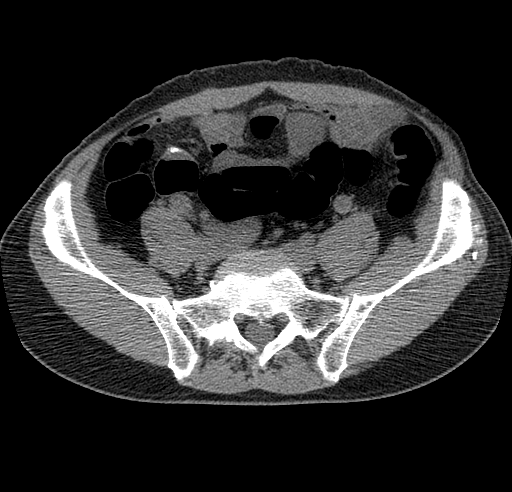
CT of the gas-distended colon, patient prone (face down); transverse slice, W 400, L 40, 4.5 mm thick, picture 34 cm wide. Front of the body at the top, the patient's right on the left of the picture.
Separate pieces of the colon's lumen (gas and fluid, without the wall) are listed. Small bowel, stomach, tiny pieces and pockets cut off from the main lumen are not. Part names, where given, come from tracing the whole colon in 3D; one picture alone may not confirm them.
In pixels: boxes by their left, top, right and bottom edges, outlines as x,y pairs in turn, points as (x, y).
The slice lies about 5 cm below the iliac crests. Colon lumen: 2 pieces.
1. Sigmoid-descending junction, on the patient's left: (l=391, t=187, r=414, b=211); 1.1 cm wide; gas-filled, no fluid.
2. Sigmoid-descending junction, on the patient's left: outline (405,127,419,129,431,150,431,162,418,182,401,179,404,171,400,163,408,161,410,155,406,151,397,153,397,144,393,137,400,129); 1.7 cm wide; filled with gas.